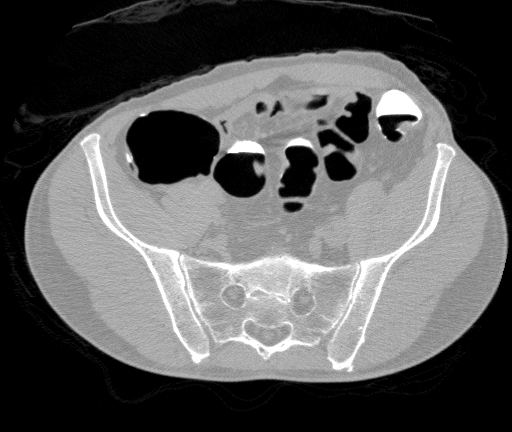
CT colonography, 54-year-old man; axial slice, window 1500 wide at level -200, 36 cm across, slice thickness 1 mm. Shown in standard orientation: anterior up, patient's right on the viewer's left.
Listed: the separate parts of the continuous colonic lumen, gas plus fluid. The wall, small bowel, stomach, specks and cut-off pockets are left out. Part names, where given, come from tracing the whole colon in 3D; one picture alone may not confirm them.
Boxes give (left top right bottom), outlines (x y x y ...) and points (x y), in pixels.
The fluid lies against the front wall of the bowel, so the patient is prone.
Level: about 7 cm below the top of the iliac crests. Colon lumen: 4 pieces.
1. Cecum, on the patient's right: (127 111 218 183); 4.9 cm wide; gas-filled; some tagged residue lies along the wall.
2. Sigmoid colon, near the midline: (214 141 264 196); 2.5 cm wide; 20% of it is fluid, tagged bright, near 2850 HU, up to 10 mm deep, fluid at (229 141 262 154).
3. Sigmoid colon, near the midline: (279 139 317 196); 2.0 cm wide; fluid fills about 10%, tagged bright, near 970 HU, up to 8 mm deep, fluid at (287 139 311 149).
4. Sigmoid colon, on the patient's left: outline (393 89 406 94 418 109 418 115 414 119 400 120 393 125 393 129 400 134 395 140 389 139 383 132 378 115 378 105 383 95); 2.2 cm wide; 65% of it is fluid, tagged (2010 HU), up to 20 mm deep, fluid at (378 89 418 117).